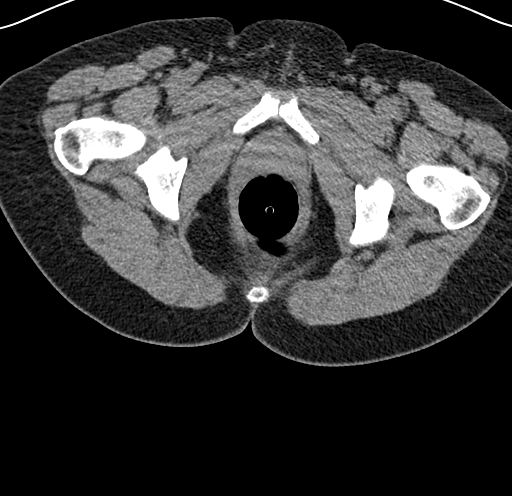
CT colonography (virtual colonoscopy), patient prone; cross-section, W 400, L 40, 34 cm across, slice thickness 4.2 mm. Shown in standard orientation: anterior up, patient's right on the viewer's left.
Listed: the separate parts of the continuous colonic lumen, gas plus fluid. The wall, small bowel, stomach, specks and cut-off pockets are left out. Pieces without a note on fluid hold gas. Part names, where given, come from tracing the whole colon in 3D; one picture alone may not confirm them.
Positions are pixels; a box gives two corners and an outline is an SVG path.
Height: about 15 cm below the top of the iliac crests. The open lumen of the colon shows in one place.
1. Rectum, near the midline: x1=240 y1=177 x2=296 y2=236; 3.7 cm wide.
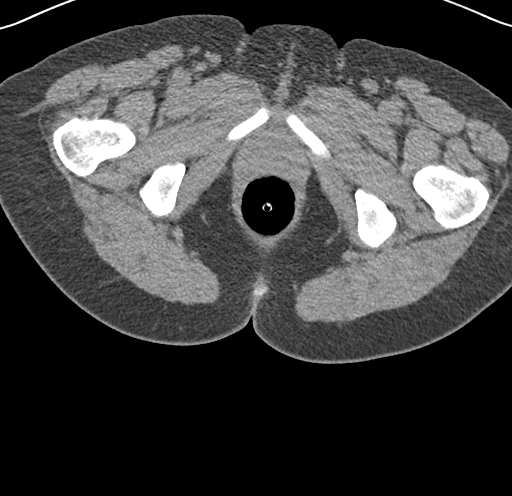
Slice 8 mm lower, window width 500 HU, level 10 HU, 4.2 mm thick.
One piece of colon lumen.
1. Rectum, near the midline: x1=243 y1=178 x2=292 y2=231; 3.3 cm wide.
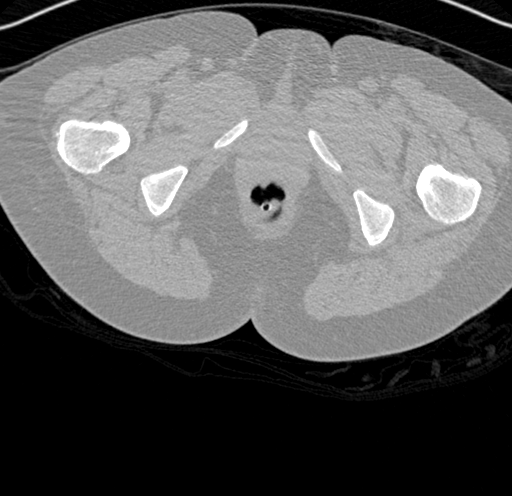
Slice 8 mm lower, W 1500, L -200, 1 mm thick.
The open lumen of the colon shows in one place.
1. Rectum, near the midline: outline M271 184L283 192V197L281 199L273 196L269 199H264L260 204L252 198L251 196L254 189L259 187L261 190H265Z; 0.8 cm wide.